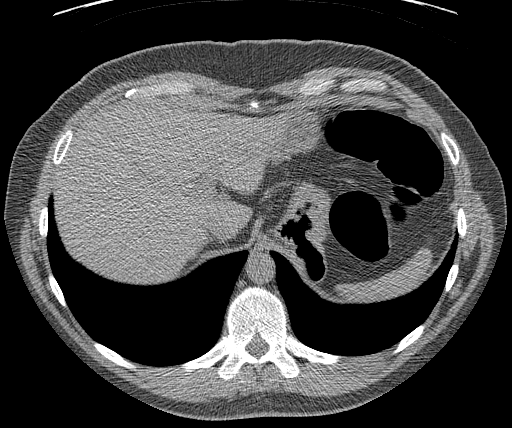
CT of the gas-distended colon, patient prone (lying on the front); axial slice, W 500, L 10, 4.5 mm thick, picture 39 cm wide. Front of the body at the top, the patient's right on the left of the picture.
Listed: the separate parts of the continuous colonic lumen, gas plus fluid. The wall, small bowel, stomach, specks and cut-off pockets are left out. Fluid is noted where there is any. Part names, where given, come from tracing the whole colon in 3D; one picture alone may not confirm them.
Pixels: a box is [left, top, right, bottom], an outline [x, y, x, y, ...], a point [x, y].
Height: about 19 cm above the top of the iliac crests. 3 separate pieces of colon lumen.
Colonic loop, on the patient's left, at outline [355, 111, 382, 113, 421, 129, 442, 162, 437, 188, 423, 194, 417, 186, 387, 176, 378, 166, 382, 162, 379, 157, 368, 160, 335, 148, 329, 136, 336, 118]: 4.1 cm wide. Colonic loop, on the patient's left, at [330, 193, 387, 259]: 3.8 cm wide. Colonic loop, on the patient's left, at [397, 189, 419, 200]: 0.6 cm wide.